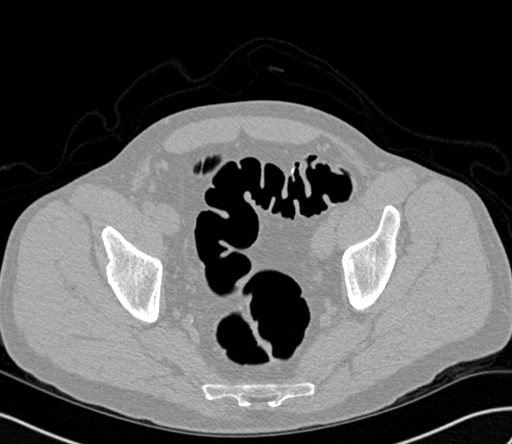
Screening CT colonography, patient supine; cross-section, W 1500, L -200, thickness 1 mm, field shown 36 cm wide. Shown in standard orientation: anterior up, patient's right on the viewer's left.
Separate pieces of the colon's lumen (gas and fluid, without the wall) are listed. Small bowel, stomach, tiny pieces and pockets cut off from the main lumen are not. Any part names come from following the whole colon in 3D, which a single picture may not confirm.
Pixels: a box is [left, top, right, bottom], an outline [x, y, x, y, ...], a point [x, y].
Height: about 11 cm below the iliac crests. Colon lumen: 4 pieces.
| Part | Side | Place | Width | Content |
| --- | --- | --- | --- | --- |
| sigmoid colon | across the midline | outline [245, 158, 258, 161, 261, 189, 266, 164, 282, 172, 282, 200, 289, 195, 289, 177, 296, 180, 295, 163, 306, 198, 312, 194, 309, 165, 344, 172, 351, 189, 347, 199, 335, 202, 324, 192, 326, 208, 309, 216, 293, 198, 292, 218, 272, 212, 274, 195, 264, 208, 245, 190, 242, 197, 257, 218, 255, 239, 246, 247, 220, 238, 217, 243, 226, 249, 219, 258, 235, 252, 250, 266, 229, 292, 219, 294, 199, 256, 197, 218, 203, 211, 230, 217, 205, 195, 227, 163, 240, 170] | 2.4 cm | gas-filled, no fluid |
| cecum | on the patient's right | [203, 157, 218, 172] | 0.7 cm | gas only |
| rectum | near the midline | outline [233, 314, 238, 315, 247, 324, 256, 346, 266, 354, 267, 361, 240, 363, 228, 356, 227, 349, 218, 341, 217, 332, 220, 322] | 2.3 cm | filled with gas |
| upper rectum or lowest sigmoid colon | near the midline | outline [264, 271, 278, 272, 291, 278, 299, 287, 299, 297, 307, 307, 309, 319, 301, 340, 286, 358, 273, 355, 271, 342, 260, 334, 259, 321, 252, 315, 252, 292, 243, 291, 257, 273] | 3.5 cm | no fluid |